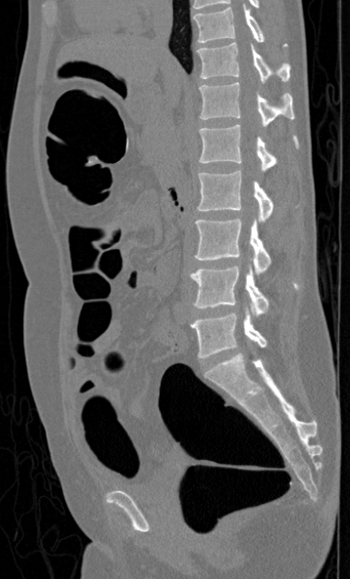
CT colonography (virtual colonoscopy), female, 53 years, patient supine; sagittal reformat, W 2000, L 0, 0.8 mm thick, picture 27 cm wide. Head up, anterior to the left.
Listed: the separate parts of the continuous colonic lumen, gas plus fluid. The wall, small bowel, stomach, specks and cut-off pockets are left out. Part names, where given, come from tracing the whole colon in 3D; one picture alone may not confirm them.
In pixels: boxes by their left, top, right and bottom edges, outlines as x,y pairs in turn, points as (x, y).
The plane lies in the midline. The open lumen of the colon shows in 5 places.
| Part | Place | Width | Content |
| --- | --- | --- | --- |
| transverse colon running into the right colic (hepatic) flexure | (l=46, t=90, r=125, b=204) | 4.5 cm | gas, with bright residue at its wall |
| sigmoid colon | outline (94,397,103,398,110,404,116,420,132,444,138,460,137,470,132,477,127,477,102,462,86,439,82,413,86,403) | 3.0 cm | filled with gas |
| cecum | (l=107, t=355, r=121, b=369) | 1.0 cm | no fluid |
| rectum near the sigmoid colon | outline (175,364,187,366,223,400,224,407,235,409,250,421,276,449,283,466,224,463,189,454,172,435,159,408,162,378) | 4.7 cm | filled with gas |
| rectum | outline (200,465,285,471,290,479,287,490,281,495,225,513,216,519,211,529,198,532,185,521,180,491,187,469) | 4.2 cm | gas only |